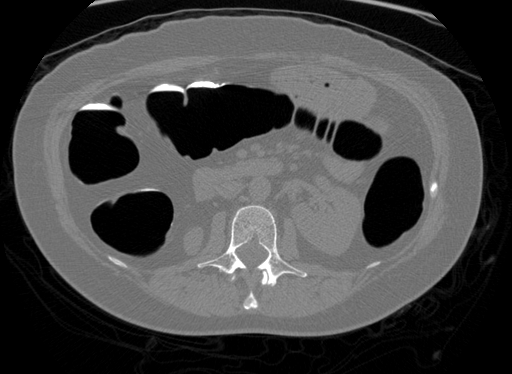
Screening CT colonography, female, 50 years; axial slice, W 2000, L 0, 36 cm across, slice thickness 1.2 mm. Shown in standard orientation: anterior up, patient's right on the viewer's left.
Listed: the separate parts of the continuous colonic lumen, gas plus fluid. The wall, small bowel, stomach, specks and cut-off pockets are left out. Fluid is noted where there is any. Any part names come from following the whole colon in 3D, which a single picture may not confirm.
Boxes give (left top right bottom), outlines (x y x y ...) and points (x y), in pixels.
Position: prone (lying on the front), as the fluid layers on the front side.
Level: about 9 cm above the top of the iliac crests. Colon lumen: 7 pieces.
| Part | Side | Place | Width | Content |
| --- | --- | --- | --- | --- |
| transverse colon | on the patient's right | (69 103 138 183) | 4.0 cm | about 5% fluid, tagged bright, near 1320 HU, up to 6 mm deep, fluid at (80 103 113 111) |
| ascending colon near the hepatic flexure | on the patient's right | (91 188 172 254) | 4.3 cm | gas |
| transverse colon | on the patient's right | (147 81 293 159) | 4.7 cm | about 5% fluid, tagged (1260 HU), fluid at (152 81 222 94) |
| transverse colon | on the patient's left | (295 110 314 129) | 1.0 cm | gas |
| transverse colon | on the patient's left | (317 120 327 137) | 0.6 cm | gas |
| transverse colon | on the patient's left | (333 121 380 159) | 2.5 cm | gas |
| descending colon | on the patient's left | (363 157 423 246) | 4.0 cm | gas |